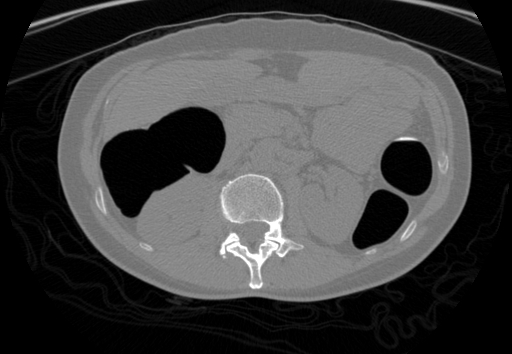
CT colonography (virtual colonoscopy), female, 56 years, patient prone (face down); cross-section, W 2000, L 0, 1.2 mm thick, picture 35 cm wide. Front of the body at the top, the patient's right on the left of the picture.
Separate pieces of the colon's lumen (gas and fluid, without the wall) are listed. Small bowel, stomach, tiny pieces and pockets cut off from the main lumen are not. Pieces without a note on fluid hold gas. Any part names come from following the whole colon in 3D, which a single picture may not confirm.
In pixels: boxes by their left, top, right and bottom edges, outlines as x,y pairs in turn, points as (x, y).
Height: about 9 cm above the top of the iliac crests. 3 separate pieces of colon lumen.
Hepatic flexure, on the patient's right, at outline (187,108,205,109,221,122,224,144,218,161,207,172,184,163,188,172,154,189,136,215,124,214,104,177,101,155,105,145,121,133,146,131,164,117): 4.4 cm wide. Descending colon near the splenic flexure, on the patient's left, at outline (379,190,387,191,402,199,407,206,406,215,396,230,386,239,362,248,357,247,353,241,354,232,370,197): 2.7 cm wide. Splenic flexure, on the patient's left, at (l=381, t=137, r=431, b=194): 3.3 cm wide, about 5% fluid, tagged (560 HU), up to 3 mm deep, fluid at (l=395, t=137, r=417, b=141).